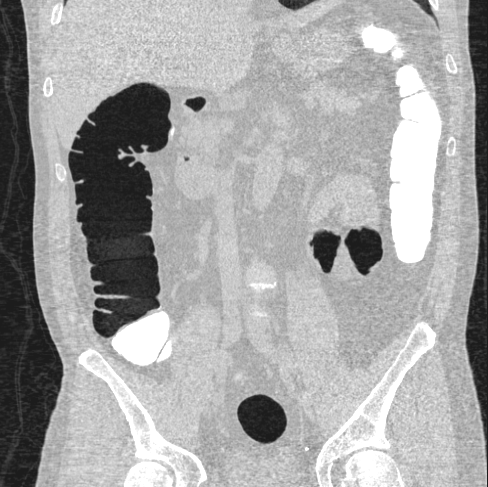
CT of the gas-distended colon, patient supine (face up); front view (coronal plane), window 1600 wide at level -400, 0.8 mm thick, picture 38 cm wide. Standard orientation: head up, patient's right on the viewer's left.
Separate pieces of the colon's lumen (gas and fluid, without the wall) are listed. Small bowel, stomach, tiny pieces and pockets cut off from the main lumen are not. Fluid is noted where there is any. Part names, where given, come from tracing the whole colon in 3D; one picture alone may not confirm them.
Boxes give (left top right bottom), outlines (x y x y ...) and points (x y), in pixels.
Colon lumen: 5 pieces.
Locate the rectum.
Near the midline, (238 395 285 442), 3.3 cm wide.
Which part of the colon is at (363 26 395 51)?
Left colic (splenic) flexure, 1.7 cm wide, filled with fluid, tagged (1680 HU).
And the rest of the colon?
Right colic (hepatic) flexure running into the ascending colon, on the patient's right, outline (141 83 167 93 167 140 152 151 144 143 142 151 130 144 131 152 118 147 116 157 133 158 127 166 139 162 150 179 151 194 145 195 150 228 138 234 152 242 158 306 106 337 96 330 93 312 114 311 95 301 131 296 94 290 105 283 91 276 96 264 89 260 89 241 77 218 83 204 76 203 75 188 85 180 73 179 69 153 84 152 72 147 81 137 77 132 85 121 96 125 88 117 104 100), 5.2 cm wide, a trace of fluid.
Cecum, on the patient's right, (112 312 172 364), 3.4 cm wide, filled with fluid, tagged (1090 HU).
Descending colon, on the patient's left, (390 65 441 262), 3.5 cm wide, fluid-filled, almost no gas, tagged (1160 HU).